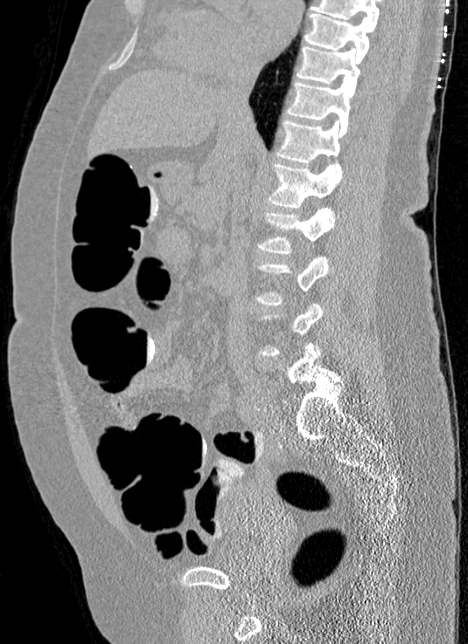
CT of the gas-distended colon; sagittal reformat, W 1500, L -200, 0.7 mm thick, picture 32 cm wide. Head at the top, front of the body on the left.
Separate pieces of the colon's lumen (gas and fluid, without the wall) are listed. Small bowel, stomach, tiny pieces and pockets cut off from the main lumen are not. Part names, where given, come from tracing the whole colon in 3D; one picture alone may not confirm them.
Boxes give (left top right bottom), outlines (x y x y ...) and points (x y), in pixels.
Patient supine (face up): fluid settles along the posterior wall.
The plane lies 2 cm right of the midline. 6 separate pieces of colon lumen.
| Part | Place | Width | Content |
| --- | --- | --- | --- |
| colonic loop | (72 155 159 291) | 4.3 cm | fluid fills about 5%, tagged bright, near 350 HU, up to 10 mm deep, fluid at (145 189 159 224) |
| colonic loop | (72 308 155 392) | 3.7 cm | about 5% fluid, tagged (710 HU), up to 7 mm deep, fluid at (146 335 155 363) |
| colonic loop | (97 413 206 531) | 4.3 cm | a little fluid, tagged (360 HU), up to 5 mm deep, fluid at (200 439 206 467) |
| colonic loop | (137 258 169 300) | 2.2 cm | filled with gas |
| colonic loop | (277 472 328 510) | 2.1 cm | no fluid |
| colonic loop | (293 530 343 584) | 2.6 cm | no fluid |